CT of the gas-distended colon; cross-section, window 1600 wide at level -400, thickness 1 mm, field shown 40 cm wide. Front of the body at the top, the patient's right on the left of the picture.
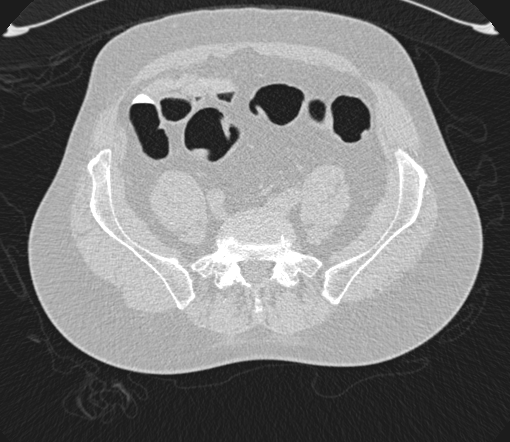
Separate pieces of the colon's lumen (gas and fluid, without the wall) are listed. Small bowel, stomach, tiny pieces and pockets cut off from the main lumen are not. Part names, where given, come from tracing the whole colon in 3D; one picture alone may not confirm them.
In pixels: boxes by their left, top, right and bottom edges, outlines as x,y pairs in turn, points as (x, y).
Patient prone: fluid settles along the anterior wall.
Level: about 3 cm below the iliac crests. 5 separate pieces of colon lumen.
Cecum, on the patient's right, at outline (138,95,145,95,153,101,158,119,156,128,163,130,167,138,167,153,163,157,154,158,144,151,130,118,132,101): 2.1 cm wide, about 10% fluid, tagged bright, near 1080 HU, up to 8 mm deep, fluid at (l=132, t=95, r=153, b=104). Sigmoid colon, on the patient's right, at outline (206,108,215,109,221,113,222,115,218,119,226,140,230,139,231,127,237,132,237,137,228,149,215,160,209,158,210,150,208,148,193,147,190,149,185,143,185,131,188,122,197,112): 2.7 cm wide, filled with gas. Sigmoid colon, near the midline, at (l=250, t=84, r=303, b=124): 2.8 cm wide, filled with gas. Sigmoid colon, on the patient's left, at (l=310, t=100, r=324, b=120): 1.1 cm wide, filled with gas. Sigmoid colon, on the patient's left, at (l=332, t=96, r=369, b=141): 2.7 cm wide, gas-filled, no fluid.
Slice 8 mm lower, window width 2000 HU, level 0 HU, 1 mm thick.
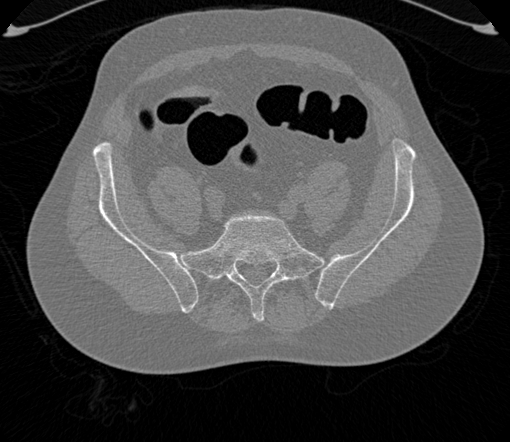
4 separate pieces of colon lumen.
Cecum, on the patient's right, at (l=140, t=111, r=151, b=127): 0.7 cm wide, gas-filled, no fluid. Sigmoid colon, on the patient's right, at (l=188, t=112, r=247, b=164): 3.4 cm wide, gas only. Rectosigmoid region, near the midline, at (l=241, t=146, r=254, b=163): 0.9 cm wide, gas only. Sigmoid colon, on the patient's left, at outline (277,86,301,88,297,102,299,114,304,111,308,95,312,92,327,95,331,113,340,106,342,96,355,98,366,113,363,131,357,137,347,136,340,142,334,138,331,127,327,131,328,137,323,138,290,128,290,122,286,120,279,125,269,124,261,115,257,102,265,91): 2.7 cm wide, gas-filled, no fluid.
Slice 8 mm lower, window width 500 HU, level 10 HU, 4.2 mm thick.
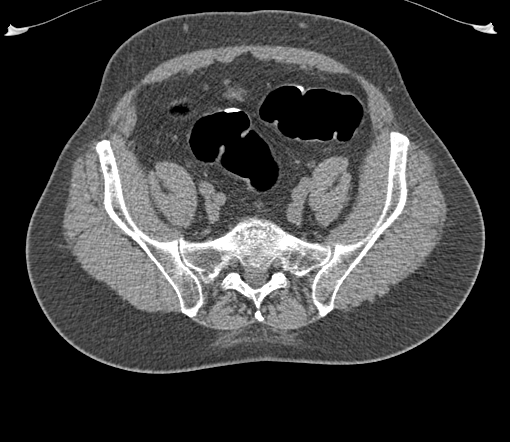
2 separate pieces of colon lumen.
Sigmoid colon near the rectum, near the midline, at outline (238,112,248,120,247,126,239,131,238,139,243,141,253,132,265,145,274,165,274,178,266,187,255,185,249,176,243,176,223,163,227,152,225,143,218,144,210,160,198,157,192,147,193,132,201,120,219,113): 2.9 cm wide, gas-filled; some tagged residue lies along the wall. Sigmoid colon, on the patient's left, at (l=261, t=87, r=360, b=138): 3.5 cm wide, gas only.